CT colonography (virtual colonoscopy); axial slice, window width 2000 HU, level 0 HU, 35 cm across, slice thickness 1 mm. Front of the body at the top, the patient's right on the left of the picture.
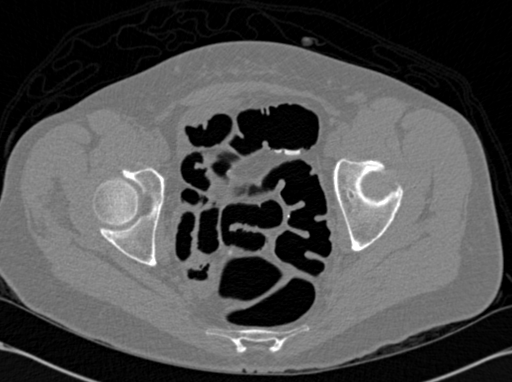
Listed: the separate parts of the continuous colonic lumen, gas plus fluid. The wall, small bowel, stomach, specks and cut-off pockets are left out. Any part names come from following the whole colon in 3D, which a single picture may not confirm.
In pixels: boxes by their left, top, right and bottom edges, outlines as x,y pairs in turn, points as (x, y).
Position: supine (face up), as the fluid layers on the posterior side.
Level: about 12 cm below the top of the iliac crests. Colon lumen: 5 pieces.
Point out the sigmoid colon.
On the patient's right, (l=213, t=160, r=228, b=175), 0.8 cm wide, no fluid; near the midline, (l=230, t=104, r=318, b=154), 3.2 cm wide, about 5% fluid, tagged bright, near 570 HU, up to 5 mm deep, fluid at (l=274, t=147, r=302, b=154); on the patient's left, outline (297,160,310,167,310,176,316,175,325,201,325,212,315,214,313,220,325,221,330,250,326,256,309,249,303,253,306,259,323,264,316,274,281,259,275,251,276,240,285,231,303,239,310,237,308,230,288,223,291,213,303,208,305,201,286,203,281,194,286,185,282,177,273,188,263,188,264,180,274,169), 1.9 cm wide, filled with gas.
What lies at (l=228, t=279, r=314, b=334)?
Rectosigmoid region, 2.3 cm wide, about 10% fluid, contrast-tagged, about 370 HU, up to 7 mm deep, fluid at (l=239, t=325, r=279, b=334).
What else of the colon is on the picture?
Rectum, near the midline, (l=219, t=257, r=280, b=299), 2.8 cm wide, filled with gas.
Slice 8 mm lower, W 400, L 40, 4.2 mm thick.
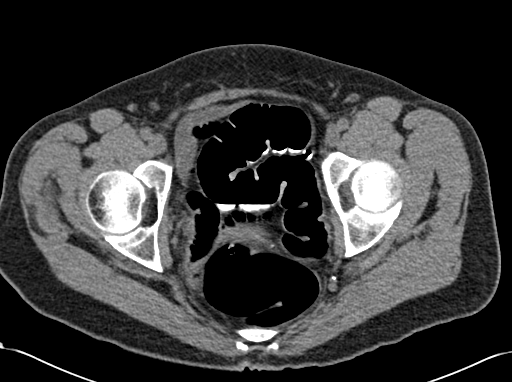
The open lumen of the colon shows in 2 places.
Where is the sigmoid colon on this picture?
Across the midline, outline (251,104,300,112,308,125,306,142,278,151,266,137,257,157,245,158,226,177,231,183,251,171,258,182,258,169,269,159,306,155,302,159,312,170,319,205,315,220,324,232,318,254,298,253,284,242,286,236,303,244,312,239,286,226,286,213,310,203,283,205,285,178,269,206,258,209,220,208,204,188,199,160,205,146,212,140,222,145,221,127,236,130,231,116), 2.8 cm wide, a little fluid, contrast-tagged, about 520 HU, up to 5 mm deep, fluid at (l=218, t=202, r=271, b=209).
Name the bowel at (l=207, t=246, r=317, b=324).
Rectum near the sigmoid colon, 3.9 cm wide, no fluid.
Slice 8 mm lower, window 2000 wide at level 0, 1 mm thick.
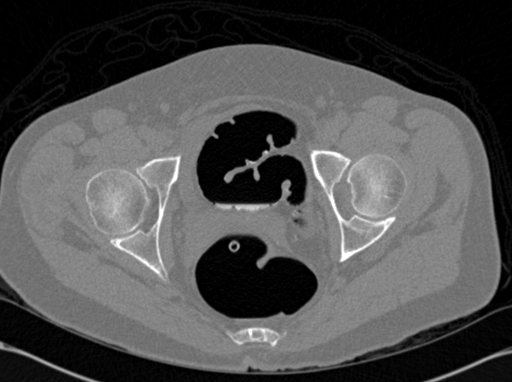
Colon lumen: 2 pieces.
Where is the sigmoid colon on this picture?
Near the midline, (l=197, t=111, r=305, b=210), 2.7 cm wide, about 5% fluid, contrast-tagged, about 350 HU, up to 7 mm deep, fluid at (l=215, t=201, r=274, b=210).
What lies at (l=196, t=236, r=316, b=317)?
Rectum near the sigmoid colon, 4.2 cm wide, gas only.